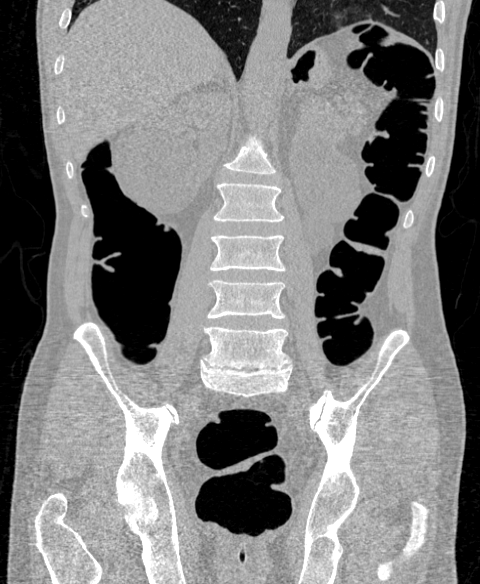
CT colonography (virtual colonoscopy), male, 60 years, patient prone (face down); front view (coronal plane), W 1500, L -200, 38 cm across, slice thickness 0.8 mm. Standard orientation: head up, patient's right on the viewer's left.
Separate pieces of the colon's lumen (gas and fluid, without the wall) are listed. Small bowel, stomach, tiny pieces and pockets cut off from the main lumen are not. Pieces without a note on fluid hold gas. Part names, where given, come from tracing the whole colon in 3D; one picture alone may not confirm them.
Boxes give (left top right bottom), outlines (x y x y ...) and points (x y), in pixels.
The open lumen of the colon shows in 6 places.
1. Ascending colon, on the patient's right: outline (103 142 107 142 110 154 110 165 104 169 114 177 122 194 154 216 154 224 162 224 165 233 173 230 180 242 178 271 167 302 165 333 161 340 146 346 154 348 155 355 145 363 124 355 124 345 99 315 93 298 93 266 114 273 115 268 106 261 122 254 114 251 99 259 93 257 95 243 103 238 94 234 94 213 82 177 82 164); 5.4 cm wide.
2. Rectum, across the midline: (196 455 291 535); 4.7 cm wide.
3. Rectum near the sigmoid colon, near the midline: (197 410 276 468); 3.7 cm wide.
4. Descending colon near the sigmoid colon, on the patient's left: outline (341 241 357 252 383 260 372 290 365 291 360 302 349 302 357 308 333 317 339 320 358 316 352 322 355 326 365 318 372 331 369 346 343 365 327 358 323 343 332 336 319 335 318 324 327 318 315 313 317 297 325 295 317 290 320 275 330 270 339 278 344 276 339 266 330 264 331 252); 2.8 cm wide.
5. Descending colon, on the patient's left: outline (370 194 389 199 398 210 394 225 383 234 388 239 385 248 351 240 344 232 345 224 350 219 358 219 359 217 354 213 362 200); 2.9 cm wide.
6. Descending colon running into the left colic (splenic) flexure, on the patient's left: outline (375 26 387 34 377 43 381 47 402 44 424 53 432 69 424 78 434 79 429 98 407 99 425 108 419 113 426 116 426 126 417 130 426 139 424 152 415 153 423 158 422 163 406 165 420 172 412 195 406 200 375 190 377 184 365 173 374 163 362 157 367 141 370 145 378 136 390 137 376 123 390 103 400 97 395 86 384 87 386 79 379 85 365 74 364 68 374 55 372 51 359 67 348 63 353 51 367 46 360 36); 3.4 cm wide.